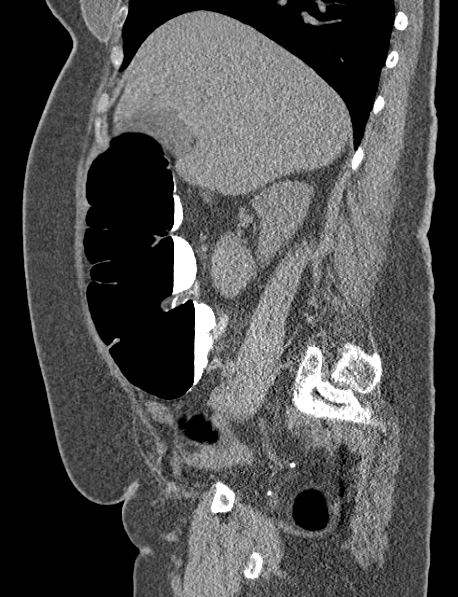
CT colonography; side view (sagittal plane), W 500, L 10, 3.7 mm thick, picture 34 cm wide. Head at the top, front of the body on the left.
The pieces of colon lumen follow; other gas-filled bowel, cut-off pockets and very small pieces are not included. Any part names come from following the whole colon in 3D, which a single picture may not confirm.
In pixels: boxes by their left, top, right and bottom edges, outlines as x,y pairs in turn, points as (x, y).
Position: supine (face up), as the fluid layers on the posterior side.
The plane lies 5 cm right of the midline. 3 separate pieces of colon lumen.
Loop of colon at outline (125,135,155,143,181,209,176,229,163,226,165,234,151,233,148,247,179,237,195,260,191,286,164,296,157,308,167,314,194,301,214,318,200,376,176,397,158,396,128,378,111,352,122,338,104,341,88,299,91,283,119,283,91,275,94,266,113,259,88,257,87,231,110,229,90,225,88,212,112,200,89,201,89,172): 5.9 cm wide, fluid fills about 10%, tagged (2150 HU), up to 18 mm deep, fluid at (l=170, t=195, r=181, b=230), (l=171, t=236, r=195, b=293) and (l=191, t=301, r=214, b=383). Loop of colon at (l=188, t=418, r=208, b=435): 0.9 cm wide, gas only. Rectum at (l=296, t=495, r=325, b=527): 1.9 cm wide, gas only.